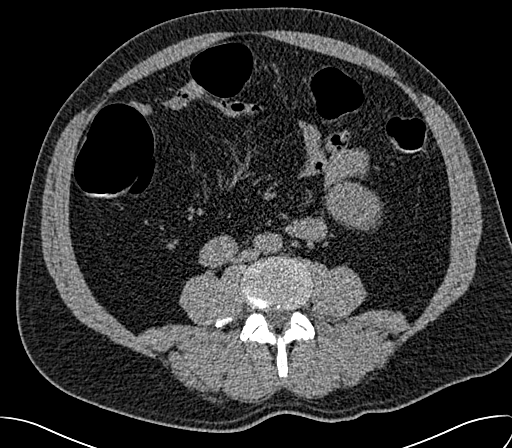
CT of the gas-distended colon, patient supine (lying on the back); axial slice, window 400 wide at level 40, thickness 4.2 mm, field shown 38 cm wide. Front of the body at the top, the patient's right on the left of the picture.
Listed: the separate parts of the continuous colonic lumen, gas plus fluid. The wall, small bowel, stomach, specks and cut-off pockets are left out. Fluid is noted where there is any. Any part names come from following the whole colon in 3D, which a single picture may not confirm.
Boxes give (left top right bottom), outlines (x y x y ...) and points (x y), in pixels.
Level: about 3 cm above the iliac crests. 5 separate pieces of colon lumen.
1. Cecum-ascending junction, on the patient's right: (76 105 151 196); 4.0 cm wide; a little fluid, about 160 HU, up to 5 mm deep, fluid at (87 191 113 196).
2. Cecum-ascending junction, on the patient's right: (133 169 151 190); 0.6 cm wide.
3. Transverse colon, on the patient's right: (192 46 249 96); 3.3 cm wide.
4. Transverse colon, on the patient's left: outline (325 69 336 70 347 78 350 85 350 102 352 104 355 99 360 97 358 104 354 108 349 106 345 111 333 117 327 117 320 112 319 107 321 109 323 107 326 109 327 107 316 96 312 85 315 76); 2.6 cm wide.
5. Descending colon, on the patient's left: (397 122 424 147); 1.4 cm wide.
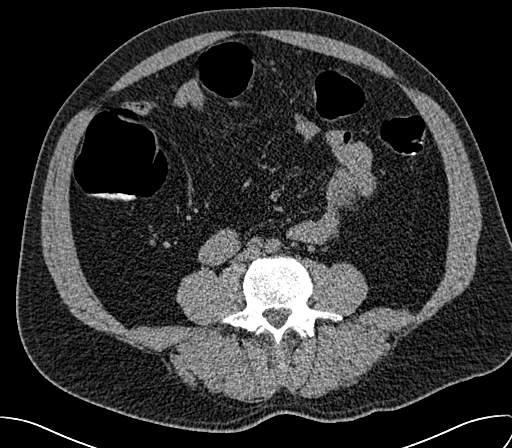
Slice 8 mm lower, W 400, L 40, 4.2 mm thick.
Colon lumen: 5 pieces.
1. Cecum-ascending junction, on the patient's right: (75 113 153 199); 4.9 cm wide; fluid fills about 5%, near 190 HU, up to 8 mm deep, fluid at (90 190 134 199).
2. Cecum-ascending junction, on the patient's right: outline (159 155 164 161 164 175 158 186 153 191 146 194 143 191 149 178 149 175 153 167 155 166); 1.1 cm wide.
3. Transverse colon, on the patient's right: (205 44 251 96); 3.3 cm wide.
4. Transverse colon, on the patient's left: (317 73 363 117); 2.7 cm wide.
5. Descending colon, on the patient's left: (392 118 421 140); 1.5 cm wide.
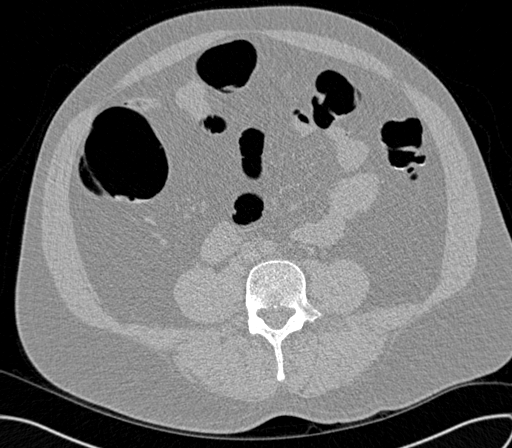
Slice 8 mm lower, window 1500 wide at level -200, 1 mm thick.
Colon lumen: 5 pieces.
1. Cecum, on the patient's right: (79 158 99 192); 0.7 cm wide.
2. Cecum, on the patient's right: (85 107 167 203); 5.4 cm wide; a trace of fluid.
3. Transverse colon, on the patient's right: (197 40 255 88); 3.1 cm wide.
4. Transverse colon, on the patient's left: outline (328 70 342 76 352 87 352 105 354 107 346 113 340 114 329 109 328 113 333 119 326 127 321 127 314 119 312 100 315 97 319 105 324 102 327 93 317 89 316 81 321 73); 2.1 cm wide.
5. Descending colon near the sigmoid colon, on the patient's left: (382 118 424 166); 1.9 cm wide; gas, with bright residue at its wall.